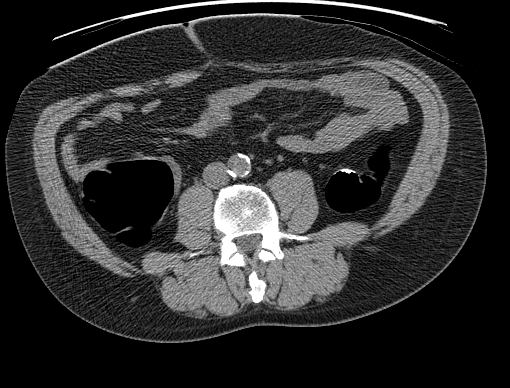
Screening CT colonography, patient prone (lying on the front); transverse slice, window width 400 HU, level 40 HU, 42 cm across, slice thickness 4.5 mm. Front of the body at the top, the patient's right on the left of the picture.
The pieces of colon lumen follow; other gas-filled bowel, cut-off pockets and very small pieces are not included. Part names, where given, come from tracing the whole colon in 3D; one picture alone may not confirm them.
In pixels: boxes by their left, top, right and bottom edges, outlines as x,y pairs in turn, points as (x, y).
The slice lies about 2 cm above the top of the iliac crests. The open lumen of the colon shows in 3 places.
Cecum, on the patient's right, at (l=85, t=161, r=172, b=229): 4.4 cm wide, no fluid. Cecum near the ascending colon, on the patient's right, at (l=120, t=231, r=146, b=243): 1.1 cm wide, gas-filled, no fluid. Descending colon, on the patient's left, at (l=326, t=172, r=378, b=211): 2.9 cm wide, gas-filled; some tagged residue lies along the wall.